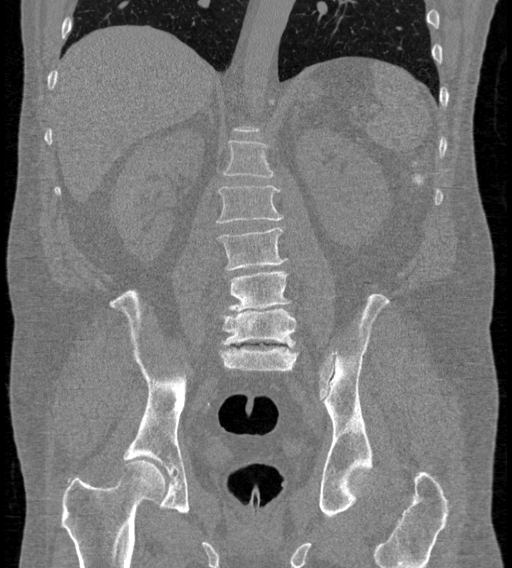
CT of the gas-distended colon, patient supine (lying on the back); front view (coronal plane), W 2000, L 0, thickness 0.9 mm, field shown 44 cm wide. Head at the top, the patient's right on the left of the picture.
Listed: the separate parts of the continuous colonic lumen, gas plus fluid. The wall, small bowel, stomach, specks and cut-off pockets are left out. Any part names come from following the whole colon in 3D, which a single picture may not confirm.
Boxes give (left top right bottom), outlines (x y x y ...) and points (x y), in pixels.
2 separate pieces of colon lumen.
1. Loop of colon, near the midline: (219 395 277 434); 2.3 cm wide; filled with gas.
2. Rectum, near the midline: outline (253 465 272 467 281 478 280 490 263 505 260 505 262 499 257 482 254 482 252 485 248 501 242 500 228 485 231 475); 2.0 cm wide; gas, with bright residue at its wall.